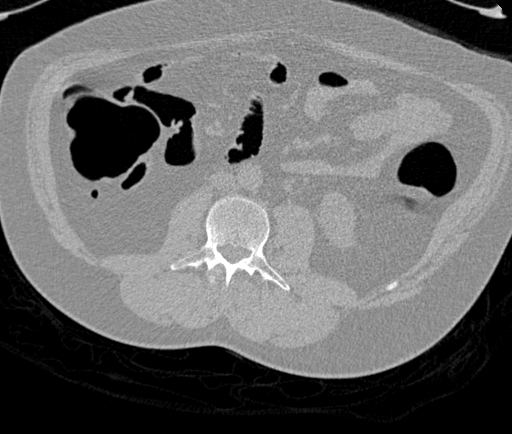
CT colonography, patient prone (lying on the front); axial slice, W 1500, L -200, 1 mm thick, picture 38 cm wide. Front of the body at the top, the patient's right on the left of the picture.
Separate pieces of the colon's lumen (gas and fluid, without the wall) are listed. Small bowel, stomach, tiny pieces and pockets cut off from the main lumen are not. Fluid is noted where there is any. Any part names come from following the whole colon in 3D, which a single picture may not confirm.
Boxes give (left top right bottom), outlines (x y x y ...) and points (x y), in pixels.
Level: about 5 cm above the top of the iliac crests. Colon lumen: 2 pieces.
Cecum, on the patient's right, at (67 97 159 179): 4.9 cm wide. Descending colon, on the patient's left, at (398 143 455 195): 3.1 cm wide.